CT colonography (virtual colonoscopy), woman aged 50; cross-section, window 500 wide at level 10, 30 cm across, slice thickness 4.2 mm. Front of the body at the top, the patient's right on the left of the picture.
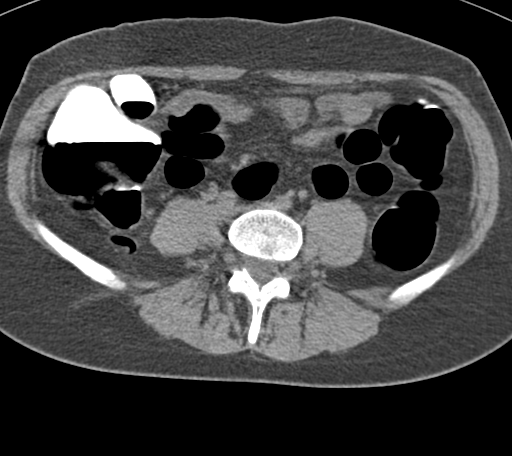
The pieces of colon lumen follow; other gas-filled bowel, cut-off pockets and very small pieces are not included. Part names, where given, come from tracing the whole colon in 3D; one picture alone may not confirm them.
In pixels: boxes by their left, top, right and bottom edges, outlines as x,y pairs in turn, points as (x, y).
Position: prone (face down), as the fluid layers on the front side.
Level: at the top of the iliac crests. The open lumen of the colon shows in 4 places.
1. Cecum, on the patient's right: outline (101,96,107,97,129,122,155,135,159,153,151,168,138,173,128,171,114,159,90,153,82,165,82,171,93,179,81,177,83,183,89,182,87,188,76,194,59,190,44,172,46,151,58,156,61,153,61,148,48,140,48,131,63,107); 3.2 cm wide; 50% of it is fluid, contrast-tagged, about 960 HU, up to 29 mm deep, fluid at (l=47, t=96, r=159, b=145).
2. Transverse colon, on the patient's right: (l=120, t=96, r=150, b=116); 1.0 cm wide; about 40% fluid, tagged bright, near 870 HU, up to 5 mm deep, fluid at (l=120, t=96, r=147, b=103).
3. Junction of the sigmoid and descending colon, on the patient's left: (l=374, t=192, r=436, b=268); 3.1 cm wide; gas-filled, no fluid.
4. Transverse colon, on the patient's left: (l=380, t=107, r=451, b=177); 2.6 cm wide; filled with gas.